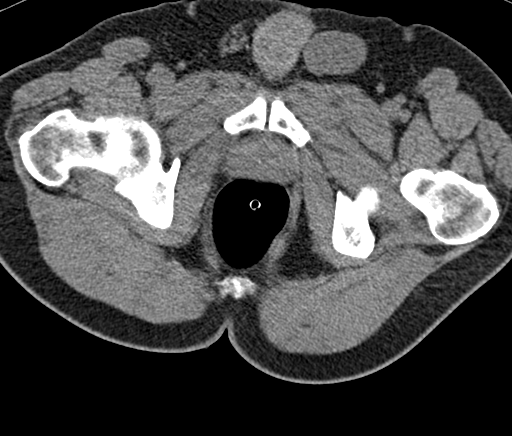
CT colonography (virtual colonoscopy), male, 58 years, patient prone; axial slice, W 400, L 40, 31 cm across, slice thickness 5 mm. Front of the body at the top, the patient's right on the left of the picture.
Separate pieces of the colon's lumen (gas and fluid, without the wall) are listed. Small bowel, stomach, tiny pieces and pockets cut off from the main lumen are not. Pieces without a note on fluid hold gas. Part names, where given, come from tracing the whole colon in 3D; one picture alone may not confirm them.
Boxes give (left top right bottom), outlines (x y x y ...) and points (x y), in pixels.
The slice lies about 15 cm below the iliac crests. The open lumen of the colon shows in one place.
1. Rectum, near the midline: (216 182 286 263); 3.8 cm wide.